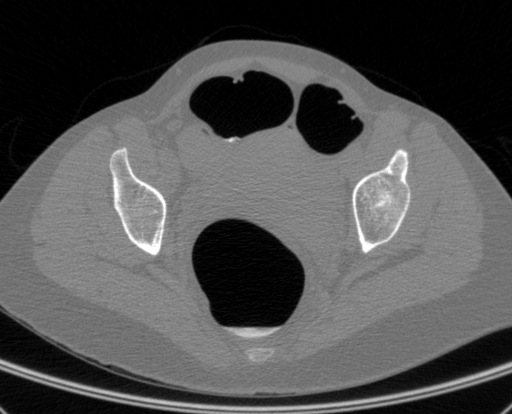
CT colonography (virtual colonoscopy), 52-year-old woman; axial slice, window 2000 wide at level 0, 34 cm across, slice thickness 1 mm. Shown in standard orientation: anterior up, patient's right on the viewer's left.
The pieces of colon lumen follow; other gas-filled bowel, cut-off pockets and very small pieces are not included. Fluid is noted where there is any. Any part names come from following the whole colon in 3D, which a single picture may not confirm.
In pixels: boxes by their left, top, right and bottom edges, outlines as x,y pairs in turn, points as (x, y).
Patient supine (lying on the back): fluid settles along the back wall.
The slice lies about 11 cm below the iliac crests. Colon lumen: 3 pieces.
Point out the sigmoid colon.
On the patient's left, (l=297, t=85, r=362, b=152), 3.2 cm wide.
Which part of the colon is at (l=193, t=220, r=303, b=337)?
Rectum near the sigmoid colon, 6.2 cm wide, about 5% fluid, tagged (370 HU), up to 10 mm deep, fluid at (l=220, t=323, r=283, b=337).
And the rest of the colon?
Transverse colon, across the midline, (l=190, t=71, r=292, b=141), 3.6 cm wide, under 5% fluid, tagged (330 HU), up to 4 mm deep, fluid at (l=226, t=136, r=238, b=141).
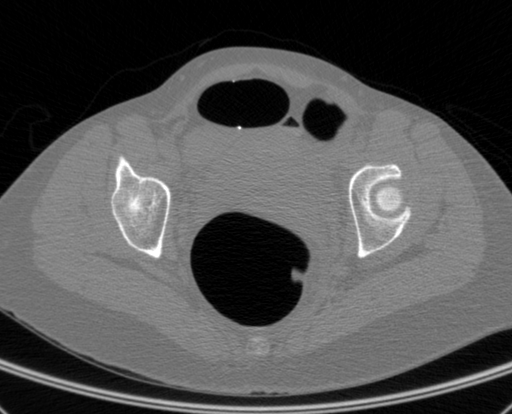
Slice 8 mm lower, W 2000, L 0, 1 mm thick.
The open lumen of the colon shows in 3 places.
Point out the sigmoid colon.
On the patient's left, (l=304, t=100, r=343, b=139), 2.1 cm wide.
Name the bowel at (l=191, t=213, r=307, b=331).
Rectum near the sigmoid colon, 6.3 cm wide, a little fluid, untagged (30 HU), up to 5 mm deep, fluid at (l=243, t=325, r=267, b=331).
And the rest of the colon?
Transverse colon, near the midline, (l=198, t=80, r=288, b=126), 3.0 cm wide.
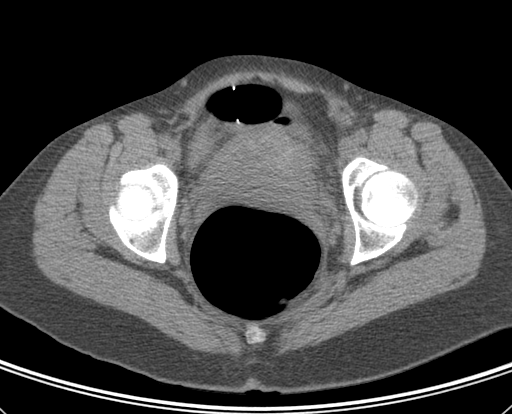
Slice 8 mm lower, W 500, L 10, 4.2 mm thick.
The open lumen of the colon shows in 2 places.
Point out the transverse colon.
Near the midline, (l=213, t=87, r=278, b=121), 2.2 cm wide.
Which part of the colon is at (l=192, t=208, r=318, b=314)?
Rectum, 6.6 cm wide.